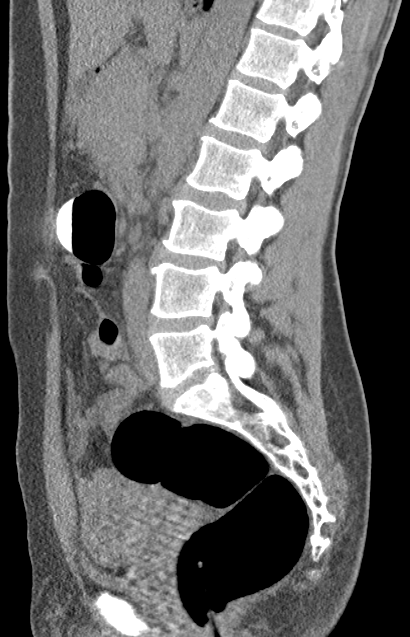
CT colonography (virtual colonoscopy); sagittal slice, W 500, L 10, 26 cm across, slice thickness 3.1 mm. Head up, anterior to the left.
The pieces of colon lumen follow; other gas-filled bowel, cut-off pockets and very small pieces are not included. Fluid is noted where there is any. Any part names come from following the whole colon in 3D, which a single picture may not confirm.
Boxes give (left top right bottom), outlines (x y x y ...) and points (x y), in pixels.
Patient prone: fluid settles along the front wall.
The plane lies 1 cm left of the midline. The open lumen of the colon shows in 3 places.
Transverse colon at (56 192 113 262): 3.5 cm wide, 25% of it is fluid, tagged (830 HU), up to 13 mm deep, fluid at (56 198 76 255). Sigmoid colon near the rectum at outline (140 412 162 414 178 423 180 431 194 426 222 431 253 450 263 460 265 471 236 499 221 506 170 489 162 478 142 481 128 476 118 467 113 441 122 423): 4.5 cm wide. Rectum at outline (272 477 288 483 304 507 306 528 298 555 279 578 224 600 222 607 216 609 203 570 209 561 202 560 197 550 195 561 190 564 199 575 204 619 199 622 185 602 182 589 181 562 187 544 194 534 216 524): 5.1 cm wide, gas-filled; some tagged residue lies along the wall.